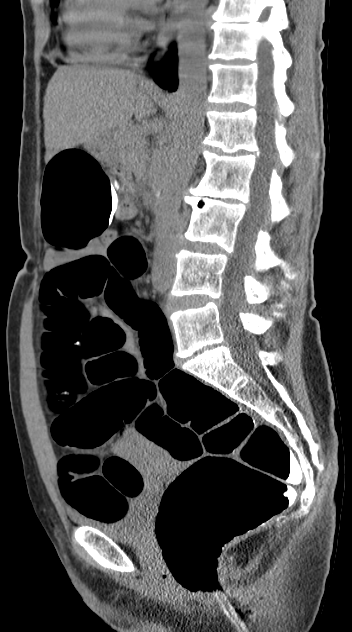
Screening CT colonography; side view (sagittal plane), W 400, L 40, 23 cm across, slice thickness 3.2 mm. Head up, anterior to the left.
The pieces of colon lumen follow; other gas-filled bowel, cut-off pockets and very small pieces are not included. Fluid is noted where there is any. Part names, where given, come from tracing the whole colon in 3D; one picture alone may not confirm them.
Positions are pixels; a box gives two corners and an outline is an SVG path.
Patient supine: fluid settles along the back wall.
The plane lies in the midline. 6 separate pieces of colon lumen.
| Part | Place | Width | Content |
| --- | --- | --- | --- |
| transverse colon | x1=42 y1=149 x2=116 y2=246 | 4.6 cm | a little fluid, contrast-tagged, about 1170 HU, up to 5 mm deep, fluid at x1=109 y1=186 x2=116 y2=216 |
| transverse colon | outline M62 297L76 302L85 315L68 349L73 351L75 356L76 368L72 371L65 368H49L43 363L44 353L66 352L63 348H46L48 333H58L59 335L62 332L50 329L47 324V321L51 319L48 312L59 304Z | 2.0 cm | gas |
| rectum | outline M205 458L232 460L290 486L295 496L290 506L222 541L213 564L216 582L207 572L211 589H191L175 577L166 561L156 523L170 486Z | 5.2 cm | a little fluid, tagged bright, near 1290 HU, up to 9 mm deep, fluid at x1=282 y1=486 x2=295 y2=505 |
| sigmoid colon | outline M173 370H178L215 391L235 405L236 409L199 432L192 425L194 421L191 417L185 421L177 419L169 413L168 402L160 387V381Z | 2.5 cm | gas |
| sigmoid colon | outline M240 415L250 418L252 425L236 445L230 451L226 452L208 450L203 438L228 425Z | 1.5 cm | gas |
| upper rectum or lowest sigmoid colon | outline M262 427L275 433L288 451L299 453H295L293 457L301 474L300 479L282 477L243 458L242 452L255 432Z | 2.3 cm | 15% of it is fluid, tagged (1570 HU), up to 10 mm deep, fluid at x1=287 y1=451 x2=301 y2=479 |